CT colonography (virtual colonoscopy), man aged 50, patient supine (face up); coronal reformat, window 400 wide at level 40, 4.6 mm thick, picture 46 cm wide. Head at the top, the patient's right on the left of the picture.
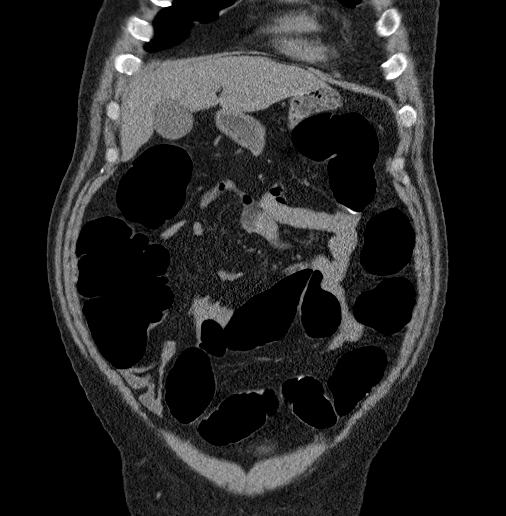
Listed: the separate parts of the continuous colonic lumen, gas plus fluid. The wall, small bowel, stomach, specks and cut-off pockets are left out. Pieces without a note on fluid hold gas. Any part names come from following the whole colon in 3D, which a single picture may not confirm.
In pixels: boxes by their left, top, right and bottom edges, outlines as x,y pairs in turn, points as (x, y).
The open lumen of the colon shows in 11 places.
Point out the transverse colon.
On the patient's right, (l=118, t=146, r=190, b=223), 5.1 cm wide; on the patient's left, outline (324,114,328,121,334,116,358,114,374,132,376,153,370,165,374,188,361,209,341,202,334,193,329,165,339,154,335,151,316,159,294,140,297,127), 3.9 cm wide, gas, with bright residue at its wall.
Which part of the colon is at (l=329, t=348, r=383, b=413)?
Sigmoid colon, 3.6 cm wide.
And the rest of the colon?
Cecum near the ascending colon, on the patient's right, (l=77, t=218, r=171, b=367), 5.4 cm wide.
Sigmoid colon, on the patient's right, (l=166, t=350, r=213, b=422), 4.2 cm wide.
Sigmoid colon, near the midline, (l=202, t=395, r=263, b=443), 3.5 cm wide.
Sigmoid colon, near the midline, outline (306,270,310,270,309,275,299,292,292,318,280,338,245,347,234,346,227,341,226,334,231,321,243,306,283,279), 4.2 cm wide.
Sigmoid colon, on the patient's left, outline (308,377,318,384,320,395,328,402,334,416,333,421,327,425,316,426,304,420,295,411,295,395,292,394,287,399,284,395,284,388,288,383,297,383), 2.7 cm wide, gas, with bright residue at its wall.
Sigmoid colon, on the patient's left, outline (315,272,320,274,316,285,323,292,334,297,339,309,339,319,333,331,318,336,309,333,304,325,302,307), 3.3 cm wide.
Sigmoid-descending junction, on the patient's left, (l=355, t=279, r=413, b=332), 4.1 cm wide.
Descending colon, on the patient's left, (l=362, t=212, r=413, b=273), 4.3 cm wide.